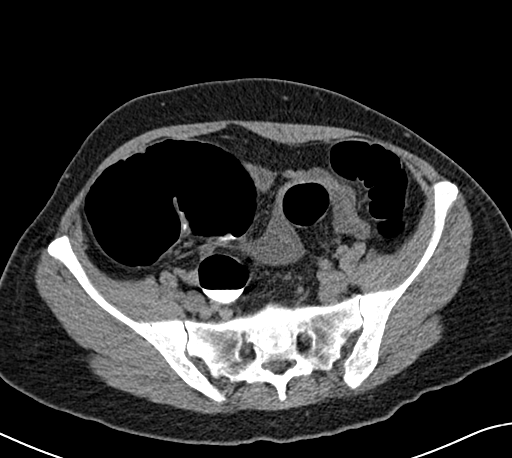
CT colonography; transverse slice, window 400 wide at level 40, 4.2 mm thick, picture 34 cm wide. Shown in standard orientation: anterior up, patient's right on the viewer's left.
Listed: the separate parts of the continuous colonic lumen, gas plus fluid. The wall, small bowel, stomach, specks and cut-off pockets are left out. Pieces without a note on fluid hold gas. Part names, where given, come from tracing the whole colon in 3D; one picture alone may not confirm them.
Pixels: a box is [left, top, right, bottom], an outline [x, y, x, y, ...], a point [x, y].
The fluid lies against the back wall of the bowel, so the patient is supine (lying on the back).
Height: about 6 cm below the iliac crests. Colon lumen: 4 pieces.
1. Cecum near the ascending colon, on the patient's right: [87, 141, 253, 264]; 5.5 cm wide.
2. Sigmoid colon, near the midline: [200, 256, 245, 301]; 2.8 cm wide; fluid fills about 25%, tagged (870 HU), up to 11 mm deep, fluid at [203, 286, 242, 301].
3. Sigmoid colon, on the patient's left: [284, 184, 327, 224]; 2.4 cm wide.
4. Sigmoid colon near the descending colon, on the patient's left: outline [348, 142, 364, 143, 369, 148, 379, 146, 398, 160, 398, 169, 403, 173, 405, 183, 402, 206, 396, 214, 375, 216, 371, 211, 375, 199, 370, 196, 370, 192, 379, 184, 374, 182, 366, 185, 366, 179, 360, 178, 359, 173, 347, 176, 333, 166, 333, 148]; 2.3 cm wide.